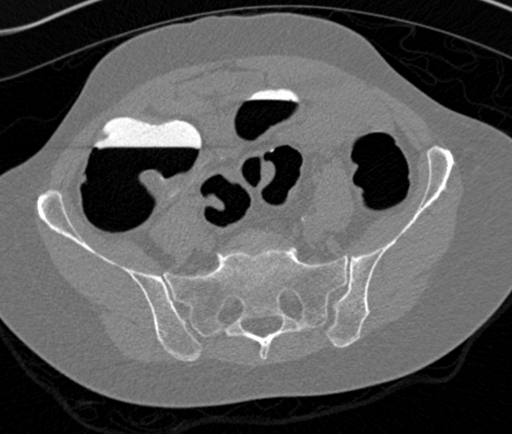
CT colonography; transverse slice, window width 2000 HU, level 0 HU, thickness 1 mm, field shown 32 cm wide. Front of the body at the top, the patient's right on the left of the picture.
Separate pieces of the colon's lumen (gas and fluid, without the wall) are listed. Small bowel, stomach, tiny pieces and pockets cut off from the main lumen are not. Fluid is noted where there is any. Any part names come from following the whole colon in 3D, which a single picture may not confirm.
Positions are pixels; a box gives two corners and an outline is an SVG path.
Patient prone (face down): fluid settles along the anterior wall.
The slice lies about 4 cm below the top of the iliac crests. Colon lumen: 6 pieces.
| Part | Side | Place | Width | Content |
| --- | --- | --- | --- | --- |
| cecum near the ascending colon | on the patient's right | outline M119 117L151 124L187 122L197 131L199 146L186 170L167 177L157 168L141 170L136 179L152 198L153 206L137 225L111 231L90 221L84 211L81 186L87 183L85 172L96 142L106 136L107 123Z | 3.8 cm | fluid fills about 30%, contrast-tagged, about 910 HU, up to 21 mm deep, fluid at x1=95 y1=117 x2=199 y2=149 |
| sigmoid colon | near the midline | outline M217 175H220L232 185H238L246 192L249 198V204L244 213L238 219L225 225L211 222L205 215L208 207L219 212L223 211L226 208L225 203L214 192L204 195L201 191L202 185L208 179Z | 1.5 cm | gas |
| sigmoid colon | near the midline | outline M279 89L291 91L297 97L291 112L285 118L270 124L253 139L242 137L237 132L235 121L246 99L259 91Z | 2.2 cm | about 25% fluid, contrast-tagged, about 980 HU, up to 9 mm deep, fluid at x1=246 y1=89 x2=297 y2=103 |
| sigmoid colon | near the midline | x1=243 y1=158 x2=259 y2=185 | 1.1 cm | gas |
| sigmoid colon | near the midline | outline M281 146H288L300 155L299 174L287 190L282 202L270 203L263 197L262 192L274 179L276 166L271 160L265 159L264 155L272 153Z | 1.6 cm | gas |
| sigmoid-descending junction | on the patient's left | x1=352 y1=133 x2=408 y2=208 | 3.1 cm | gas |